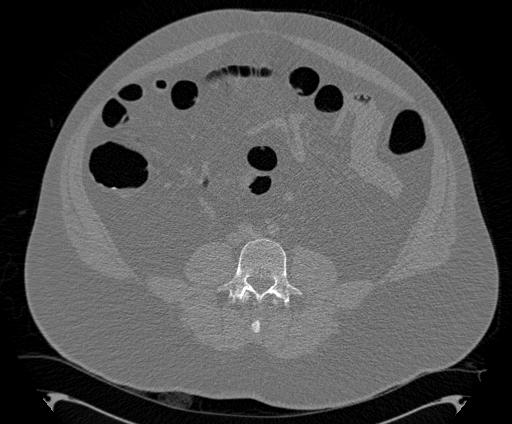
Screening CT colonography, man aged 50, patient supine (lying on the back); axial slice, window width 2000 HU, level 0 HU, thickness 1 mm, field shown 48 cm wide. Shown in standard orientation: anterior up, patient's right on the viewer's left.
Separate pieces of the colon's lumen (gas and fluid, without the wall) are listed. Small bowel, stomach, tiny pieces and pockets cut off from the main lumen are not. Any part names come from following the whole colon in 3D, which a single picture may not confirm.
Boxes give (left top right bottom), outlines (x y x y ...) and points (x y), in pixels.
Level: about 1 cm above the iliac crests. The open lumen of the colon shows in 2 places.
1. Ascending colon, on the patient's right: (89 142 147 187); 3.9 cm wide; gas only.
2. Descending colon near the sigmoid colon, on the patient's left: (389 110 424 153); 3.0 cm wide; no fluid.
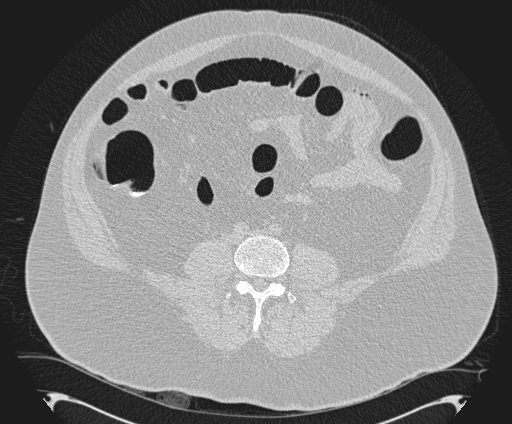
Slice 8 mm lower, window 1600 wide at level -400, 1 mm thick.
Colon lumen: 2 pieces.
1. Ascending colon, on the patient's right: (106 131 153 196); 4.3 cm wide; a little fluid, tagged (440 HU), up to 7 mm deep, fluid at (131 190 143 196).
2. Descending colon near the sigmoid colon, on the patient's left: (381 117 421 159); 2.9 cm wide; gas only.
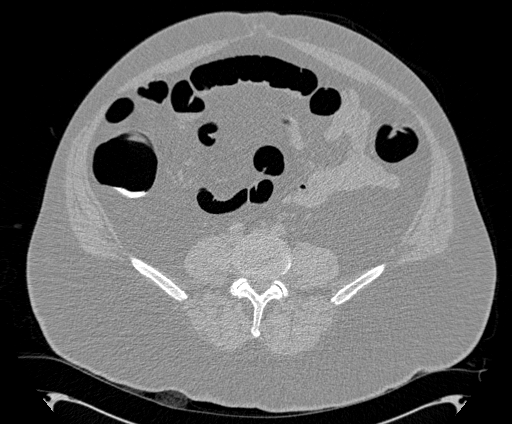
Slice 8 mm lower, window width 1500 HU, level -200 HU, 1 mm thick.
2 separate pieces of colon lumen.
1. Ascending colon, on the patient's right: (93 135 156 197); 4.7 cm wide; 5% of it is fluid, tagged (660 HU), fluid at (113 186 144 197).
2. Sigmoid-descending junction, on the patient's left: (376 125 417 161); 2.2 cm wide; filled with gas.